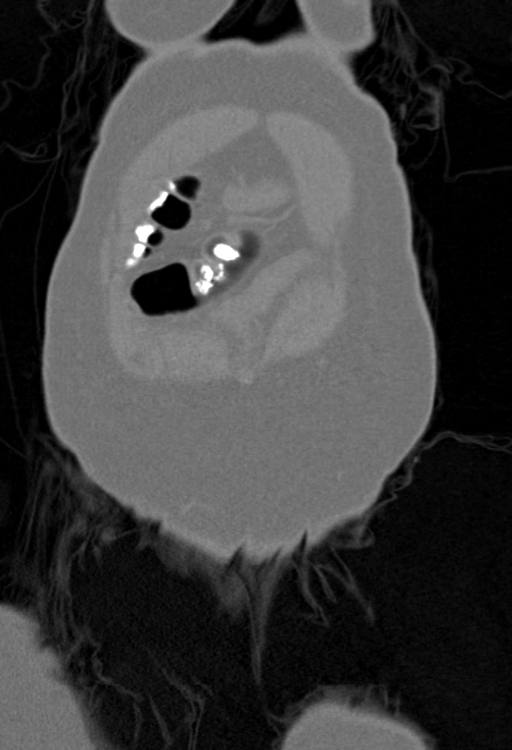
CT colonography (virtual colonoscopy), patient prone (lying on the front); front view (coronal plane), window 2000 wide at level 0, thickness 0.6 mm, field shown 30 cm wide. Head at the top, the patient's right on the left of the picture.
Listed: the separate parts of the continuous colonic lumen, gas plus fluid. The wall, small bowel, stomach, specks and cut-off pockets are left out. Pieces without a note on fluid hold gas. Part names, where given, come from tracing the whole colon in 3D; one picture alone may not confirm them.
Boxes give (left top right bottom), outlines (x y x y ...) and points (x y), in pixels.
The open lumen of the colon shows in 6 places.
Transverse colon, on the patient's right, at outline (147 224 152 225 153 234 155 234 157 231 159 232 161 235 159 241 156 244 151 244 148 238 144 243 144 250 136 263 126 265 126 261 132 257 132 245 136 241 135 231 138 227): 1.0 cm wide, about 80% fluid, contrast-tagged, about 1540 HU, fluid at (125 224 153 265). Transverse colon, on the patient's right, at (132 264 195 313): 2.5 cm wide. Transverse colon near the right colic (hepatic) flexure, on the patient's right, at (147 193 166 208): 0.5 cm wide, fluid-filled, almost no gas, tagged (1500 HU). Transverse colon near the right colic (hepatic) flexure, on the patient's right, at outline (169 195 172 195 179 201 184 202 189 210 189 216 186 222 176 229 165 226 164 224 154 219 152 216 155 210 161 208 164 205): 1.6 cm wide. Right colic (hepatic) flexure, on the patient's right, at (178 178 196 196): 0.9 cm wide. Transverse colon, near the midline, at outline (212 238 246 243 251 249 242 245 235 245 234 248 239 251 242 258 252 260 231 282 218 287 215 290 218 294 198 295 195 265 205 264 213 257 211 245 206 244 207 240): 1.9 cm wide, part gas, part fluid.